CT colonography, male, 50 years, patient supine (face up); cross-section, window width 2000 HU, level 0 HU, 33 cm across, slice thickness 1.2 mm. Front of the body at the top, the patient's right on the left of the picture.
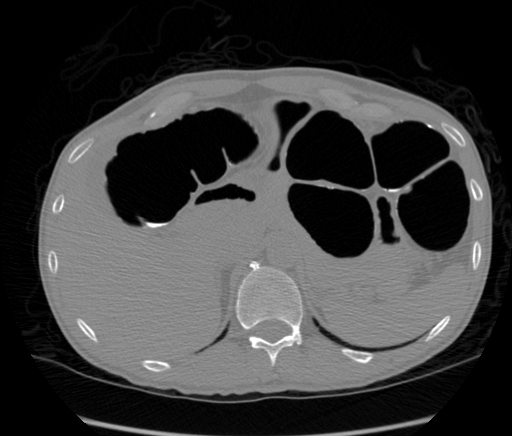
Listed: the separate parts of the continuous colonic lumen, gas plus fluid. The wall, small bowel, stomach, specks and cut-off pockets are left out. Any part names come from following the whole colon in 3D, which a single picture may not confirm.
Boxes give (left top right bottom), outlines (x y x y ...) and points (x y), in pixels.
Level: about 17 cm above the top of the iliac crests. Colon lumen: 5 pieces.
1. Transverse colon running into the hepatic flexure, on the patient's right: outline (217 108 235 114 251 128 257 143 249 154 234 162 222 146 224 172 207 183 191 168 196 187 166 225 150 227 140 215 135 216 139 224 120 216 108 191 106 173 108 164 118 155 118 145 127 137 180 121 184 115); 5.1 cm wide; a little fluid, tagged bright, near 820 HU, up to 5 mm deep, fluid at (146 221 168 227).
2. Transverse colon, on the patient's left: (286 111 373 188); 4.2 cm wide; no fluid.
3. Transverse colon, on the patient's left: (288 184 373 256); 4.1 cm wide; gas only.
4. Descending colon running into the left colic (splenic) flexure, on the patient's left: (372 122 448 187); 3.5 cm wide; gas-filled; some tagged residue lies along the wall.
5. Left colic (splenic) flexure, on the patient's left: (398 161 468 249); 4.2 cm wide; no fluid.
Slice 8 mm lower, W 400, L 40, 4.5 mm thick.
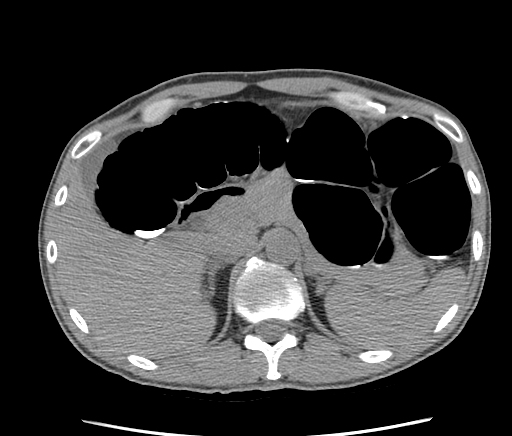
Colon lumen: 5 pieces.
1. Transverse colon running into the hepatic flexure, on the patient's right: outline (235 103 256 107 276 124 282 137 279 162 272 166 263 163 258 140 257 162 249 171 232 174 223 160 225 176 218 183 202 186 195 178 195 190 182 199 166 191 175 212 157 235 143 237 136 233 135 226 124 230 111 224 98 200 98 179 102 172 109 171 104 166 106 159 119 153 124 141 161 126 182 110); 4.3 cm wide; under 5% fluid, tagged bright, near 1260 HU, up to 9 mm deep, fluid at (135 224 165 237).
2. Transverse colon, on the patient's left: (288 108 370 184); 3.4 cm wide; filled with gas.
3. Transverse colon, on the patient's left: (294 185 380 263); 4.4 cm wide; gas-filled, no fluid.
4. Descending colon near the left colic (splenic) flexure, on the patient's left: outline (400 119 417 120 433 128 448 142 449 154 442 162 393 184 382 178 379 168 399 164 383 152 373 151 368 140 372 133); 3.2 cm wide; filled with gas.
5. Left colic (splenic) flexure, on the patient's left: (393 166 469 258); 4.5 cm wide; under 5% fluid, tagged (350 HU), up to 3 mm deep, fluid at (429 254 446 258).
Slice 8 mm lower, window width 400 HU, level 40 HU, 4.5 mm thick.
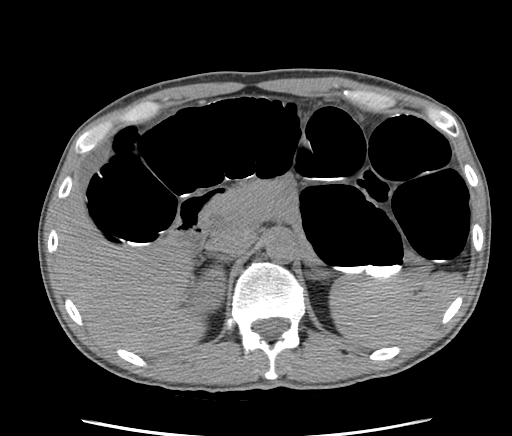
6 separate pieces of colon lumen.
1. Hepatic flexure running into the ascending colon, on the patient's right: (88 156 175 241); 4.4 cm wide; gas-filled; some tagged residue lies along the wall.
2. Transverse colon running into the hepatic flexure, on the patient's right: (141 98 299 193); 4.8 cm wide; gas, with bright residue at its wall.
3. Transverse colon, on the patient's left: (301 185 402 280); 4.6 cm wide; about 10% fluid, tagged bright, near 790 HU, up to 12 mm deep, fluid at (337 262 402 280).
4. Transverse colon, on the patient's left: (302 108 364 180); 3.3 cm wide; almost all gas.
5. Descending colon near the left colic (splenic) flexure, on the patient's left: (370 116 449 179); 3.9 cm wide; no fluid.
6. Transverse colon near the left colic (splenic) flexure, on the patient's left: (393 171 468 262); 4.4 cm wide; a little fluid, contrast-tagged, about 280 HU, up to 3 mm deep, fluid at (434 258 446 262).